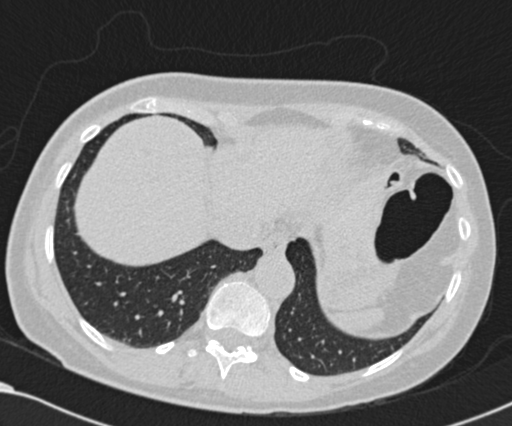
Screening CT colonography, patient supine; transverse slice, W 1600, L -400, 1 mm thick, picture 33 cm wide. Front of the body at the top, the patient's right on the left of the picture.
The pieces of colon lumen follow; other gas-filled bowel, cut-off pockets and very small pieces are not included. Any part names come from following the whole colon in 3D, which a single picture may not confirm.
In pixels: boxes by their left, top, right and bottom edges, outlines as x,y pairs in turn, points as (x, y).
The slice lies about 17 cm above the iliac crests. The open lumen of the colon shows in one place.
1. Left colic (splenic) flexure, on the patient's left: outline (425,174,437,175,448,184,451,189,448,208,422,245,407,256,386,261,377,254,375,244,386,204,392,196,405,190,414,201,417,198,416,182); 3.2 cm wide; filled with gas.